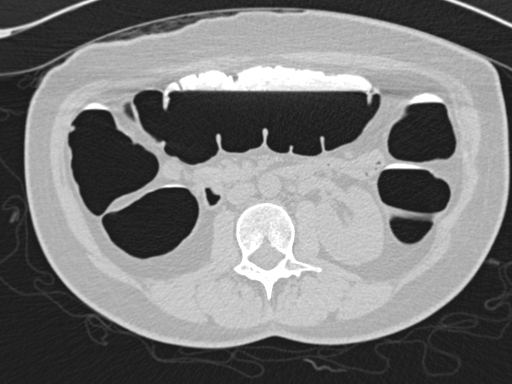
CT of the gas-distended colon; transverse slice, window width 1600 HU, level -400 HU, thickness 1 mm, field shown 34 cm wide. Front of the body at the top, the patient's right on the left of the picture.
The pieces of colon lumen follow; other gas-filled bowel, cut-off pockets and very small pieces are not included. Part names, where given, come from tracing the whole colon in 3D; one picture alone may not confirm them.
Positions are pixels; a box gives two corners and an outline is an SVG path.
Position: prone (lying on the front), as the fluid layers on the anterior side.
Height: about 9 cm above the iliac crests. Colon lumen: 6 pieces.
1. Transverse colon near the right colic (hepatic) flexure, on the patient's right: outline M95 103L107 108L116 130L157 161V171L149 181L115 197L100 214L91 211L81 195L69 144V134L76 128L72 123L85 106Z; 4.4 cm wide; a little fluid, tagged bright, near 480 HU, up to 6 mm deep, fluid at x1=83 y1=103 x2=107 y2=111.
2. Ascending colon, on the patient's right: x1=102 y1=184 x2=197 y2=257; 3.9 cm wide; no fluid.
3. Transverse colon, across the midline: x1=134 y1=66 x2=379 y2=163; 4.9 cm wide; fluid fills about 25%, contrast-tagged, about 520 HU, up to 19 mm deep, fluid at x1=167 y1=66 x2=368 y2=93.
4. Descending colon, on the patient's left: x1=378 y1=162 x2=449 y2=212; 2.8 cm wide; about 5% fluid, contrast-tagged, about 500 HU, up to 5 mm deep, fluid at x1=385 y1=162 x2=411 y2=169.
5. Transverse colon, on the patient's left: x1=388 y1=94 x2=455 y2=161; 3.4 cm wide; fluid fills about 5%, contrast-tagged, about 530 HU, up to 8 mm deep, fluid at x1=409 y1=94 x2=440 y2=105.
6. Descending colon, on the patient's left: x1=390 y1=218 x2=431 y2=242; 1.6 cm wide; gas-filled, no fluid.